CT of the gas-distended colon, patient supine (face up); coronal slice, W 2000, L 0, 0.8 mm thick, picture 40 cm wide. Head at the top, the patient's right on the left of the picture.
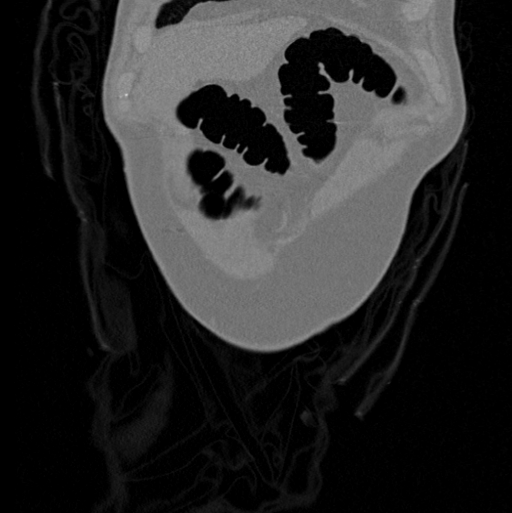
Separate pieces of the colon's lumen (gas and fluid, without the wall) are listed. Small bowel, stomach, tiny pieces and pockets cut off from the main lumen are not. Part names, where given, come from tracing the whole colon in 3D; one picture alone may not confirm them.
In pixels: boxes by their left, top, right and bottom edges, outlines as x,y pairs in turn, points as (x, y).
Colon lumen: 4 pieces.
| Part | Side | Place | Width | Content |
| --- | --- | --- | --- | --- |
| transverse colon near the right colic (hepatic) flexure | near the midline | outline (209,85,219,86,227,97,236,94,239,101,248,100,251,109,257,108,263,113,265,119,261,125,271,125,283,142,288,161,283,173,268,170,267,157,258,164,248,163,244,159,248,146,241,152,238,152,239,142,233,148,225,146,224,133,219,142,209,139,200,128,202,117,194,127,181,121,177,114,180,103) | 3.0 cm | no fluid |
| ascending colon near the cecum | on the patient's right | outline (197,151,211,152,222,158,223,166,210,180,215,180,224,172,230,176,231,182,222,194,225,202,238,188,240,189,240,202,238,198,226,215,211,216,202,207,201,202,206,193,203,192,202,185,193,178,188,166,191,156) | 2.1 cm | gas only |
| transverse colon | on the patient's left | outline (329,28,368,45,391,69,395,79,387,94,381,96,374,88,363,87,363,76,354,82,352,68,346,80,336,81,319,60,317,73,329,85,316,93,331,96,332,117,325,121,332,123,335,130,331,150,315,159,304,154,303,149,308,146,298,140,305,132,292,131,285,119,285,111,292,108,284,99,292,94,282,93,278,74,289,62,285,51,292,43) | 2.9 cm | gas only |
| transverse colon | on the patient's left | (l=393, t=88, r=402, b=101) | 0.7 cm | gas only |